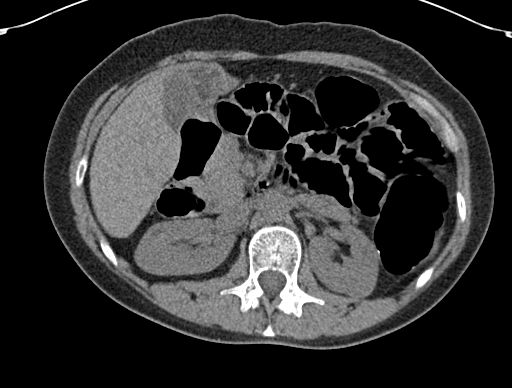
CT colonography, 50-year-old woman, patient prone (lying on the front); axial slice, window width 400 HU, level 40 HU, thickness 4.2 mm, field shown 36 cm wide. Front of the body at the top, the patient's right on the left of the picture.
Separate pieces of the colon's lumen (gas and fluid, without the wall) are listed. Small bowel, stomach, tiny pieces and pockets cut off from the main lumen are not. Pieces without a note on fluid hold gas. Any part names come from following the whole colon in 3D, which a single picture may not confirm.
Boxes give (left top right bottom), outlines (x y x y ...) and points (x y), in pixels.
The slice lies about 11 cm above the iliac crests. Colon lumen: 2 pieces.
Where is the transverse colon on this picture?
On the patient's left, (318 78 376 124), 2.9 cm wide.
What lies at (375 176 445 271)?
Descending colon, 3.6 cm wide.
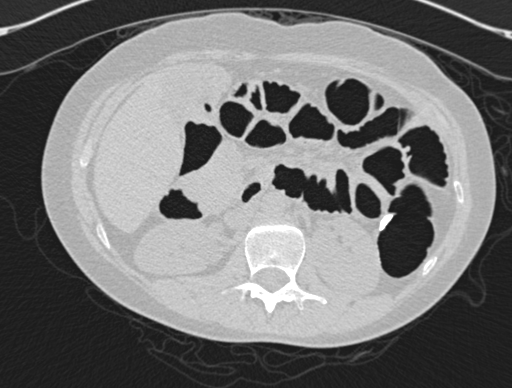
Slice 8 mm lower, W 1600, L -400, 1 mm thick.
Colon lumen: 2 pieces.
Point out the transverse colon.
On the patient's left, (326 79 368 124), 2.6 cm wide.
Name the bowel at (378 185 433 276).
Descending colon, 3.3 cm wide, gas-filled; some tagged residue lies along the wall.
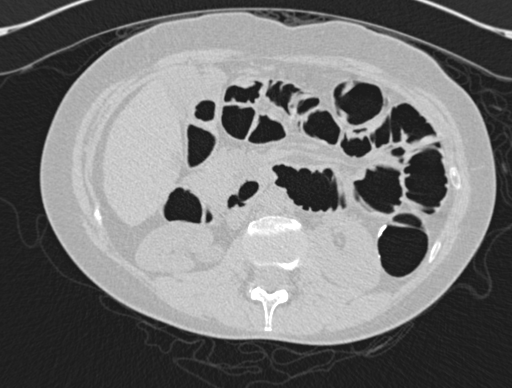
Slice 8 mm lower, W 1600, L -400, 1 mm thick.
3 separate pieces of colon lumen.
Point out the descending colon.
On the patient's left, (378 226 426 276), 3.0 cm wide, gas-filled; some tagged residue lies along the wall; on the patient's left, (394 214 420 227), 0.7 cm wide.
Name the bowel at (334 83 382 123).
Transverse colon, 2.5 cm wide.